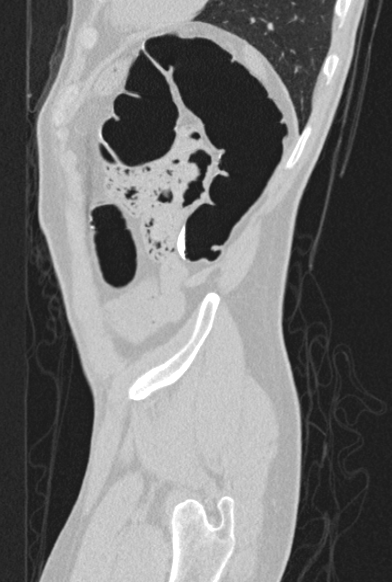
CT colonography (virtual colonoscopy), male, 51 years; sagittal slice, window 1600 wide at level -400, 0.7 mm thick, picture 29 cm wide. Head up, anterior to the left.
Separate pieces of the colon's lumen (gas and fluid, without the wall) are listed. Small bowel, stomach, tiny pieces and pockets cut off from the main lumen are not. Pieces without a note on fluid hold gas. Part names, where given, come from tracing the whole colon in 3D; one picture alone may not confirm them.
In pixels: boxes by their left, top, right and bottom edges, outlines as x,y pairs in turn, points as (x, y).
The fluid lies against the anterior wall of the bowel, so the patient is prone (face down).
The plane lies 12 cm left of the midline. 4 separate pieces of colon lumen.
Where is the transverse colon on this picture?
(l=92, t=205, r=135, b=286), 2.7 cm wide; (l=101, t=145, r=113, b=161), 0.5 cm wide; left colic (splenic) flexure running into the transverse colon, outline (140,53,164,77,177,116,172,143,164,154,131,166,120,159,102,130,109,119,120,120,114,109,120,94,141,98,136,91,125,88), 4.1 cm wide.
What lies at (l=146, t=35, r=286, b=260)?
Descending colon running into the left colic (splenic) flexure, 5.0 cm wide, under 5% fluid, tagged bright, near 1040 HU, up to 7 mm deep, fluid at (l=177, t=226, r=186, b=257).